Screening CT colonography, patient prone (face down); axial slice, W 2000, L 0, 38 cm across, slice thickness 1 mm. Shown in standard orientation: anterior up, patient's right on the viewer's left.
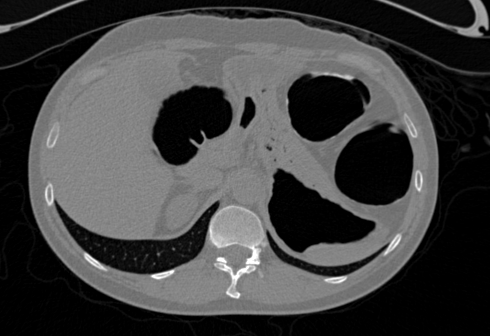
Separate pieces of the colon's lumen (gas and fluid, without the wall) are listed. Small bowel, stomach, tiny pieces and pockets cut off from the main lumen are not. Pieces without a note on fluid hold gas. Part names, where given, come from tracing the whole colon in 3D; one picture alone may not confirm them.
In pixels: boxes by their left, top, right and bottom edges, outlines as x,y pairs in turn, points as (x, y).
Level: about 17 cm above the top of the iliac crests. The open lumen of the colon shows in 3 places.
Transverse colon running into the right colic (hepatic) flexure, on the patient's right, at (l=153, t=86, r=231, b=164): 3.4 cm wide. Transverse colon, on the patient's left, at (l=288, t=72, r=369, b=140): 4.7 cm wide, gas-filled; some tagged residue lies along the wall. Descending colon near the splenic flexure, on the patient's left, at (l=335, t=124, r=412, b=204): 5.7 cm wide.